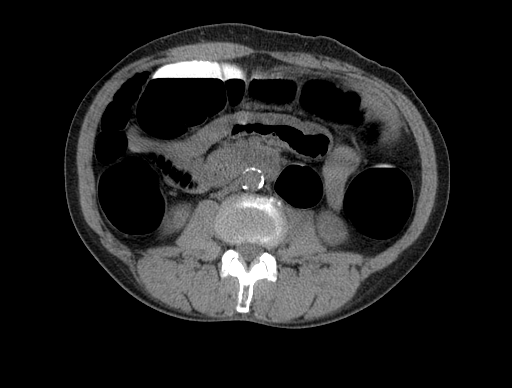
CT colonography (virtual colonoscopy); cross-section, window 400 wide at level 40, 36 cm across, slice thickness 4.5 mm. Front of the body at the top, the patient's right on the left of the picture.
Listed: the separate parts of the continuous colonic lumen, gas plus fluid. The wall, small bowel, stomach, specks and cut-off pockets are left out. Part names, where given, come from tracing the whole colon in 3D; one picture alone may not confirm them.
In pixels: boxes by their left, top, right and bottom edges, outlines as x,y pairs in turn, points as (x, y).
The fluid lies against the anterior wall of the bowel, so the patient is prone.
Level: about 7 cm above the iliac crests. The open lumen of the colon shows in 5 places.
1. Colonic loop, on the patient's right: (l=99, t=162, r=162, b=232); 3.7 cm wide; filled with gas.
2. Colonic loop, on the patient's right: (l=138, t=59, r=243, b=136); 4.0 cm wide; about 30% fluid, tagged bright, near 290 HU, up to 16 mm deep, fluid at (l=153, t=59, r=243, b=81).
3. Colonic loop, on the patient's left: (l=276, t=166, r=321, b=206); 2.6 cm wide; no fluid.
4. Colonic loop, on the patient's left: outline (311,86,325,86,331,90,341,102,346,99,353,99,355,101,355,107,347,114,337,112,334,108,328,109,324,106,315,107,305,101,304,97,305,92); 1.5 cm wide; no fluid.
5. Colonic loop, on the patient's left: (l=347, t=170, r=411, b=237); 4.3 cm wide; no fluid.